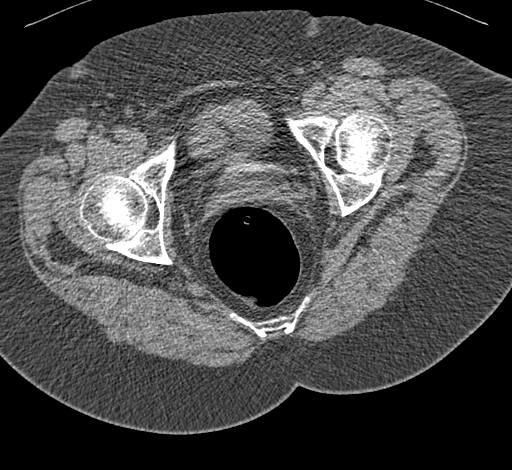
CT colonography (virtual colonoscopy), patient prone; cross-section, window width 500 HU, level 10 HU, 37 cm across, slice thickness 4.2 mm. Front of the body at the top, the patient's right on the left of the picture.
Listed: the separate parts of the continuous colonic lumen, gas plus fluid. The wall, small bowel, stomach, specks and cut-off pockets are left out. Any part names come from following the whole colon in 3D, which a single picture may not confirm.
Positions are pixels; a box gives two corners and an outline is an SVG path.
Height: about 12 cm below the iliac crests. Colon lumen: one piece.
| Part | Side | Place | Width | Content |
| --- | --- | --- | --- | --- |
| rectum | near the midline | x1=211 y1=209 x2=298 y2=301 | 5.7 cm | no fluid |